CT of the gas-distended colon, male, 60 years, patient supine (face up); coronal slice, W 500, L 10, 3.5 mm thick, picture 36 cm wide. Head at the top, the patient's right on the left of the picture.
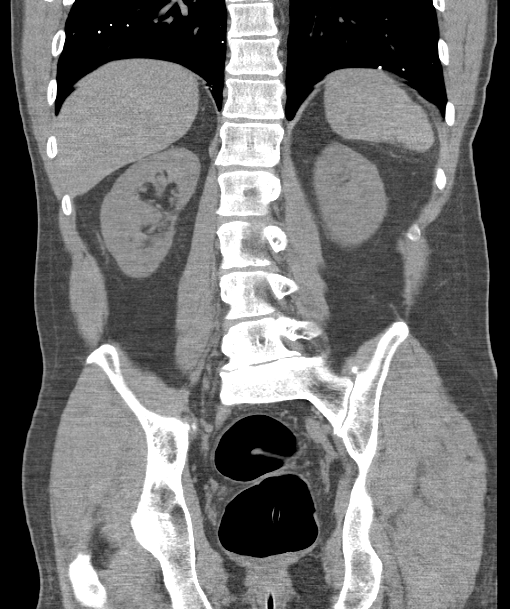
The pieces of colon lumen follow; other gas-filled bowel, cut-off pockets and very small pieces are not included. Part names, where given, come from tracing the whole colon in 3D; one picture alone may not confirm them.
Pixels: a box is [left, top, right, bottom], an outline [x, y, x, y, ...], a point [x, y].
Colon lumen: 2 pieces.
1. Sigmoid colon near the rectum, near the midline: outline [251, 416, 265, 416, 279, 423, 293, 437, 292, 448, 286, 452, 257, 444, 249, 450, 248, 456, 277, 462, 276, 468, 250, 479, 225, 475, 217, 466, 217, 449, 222, 438, 236, 423]; 2.3 cm wide; gas only.
2. Rectum, near the midline: [219, 477, 316, 556]; 5.0 cm wide; filled with gas.